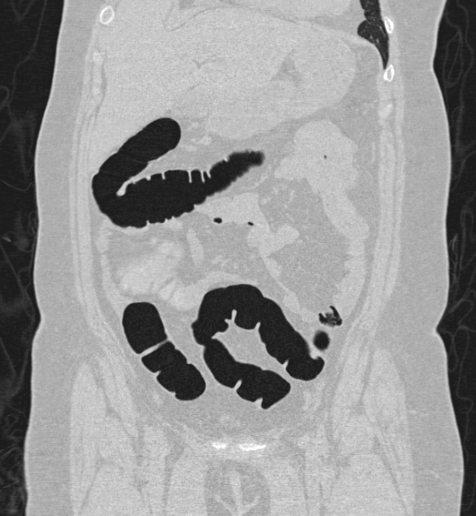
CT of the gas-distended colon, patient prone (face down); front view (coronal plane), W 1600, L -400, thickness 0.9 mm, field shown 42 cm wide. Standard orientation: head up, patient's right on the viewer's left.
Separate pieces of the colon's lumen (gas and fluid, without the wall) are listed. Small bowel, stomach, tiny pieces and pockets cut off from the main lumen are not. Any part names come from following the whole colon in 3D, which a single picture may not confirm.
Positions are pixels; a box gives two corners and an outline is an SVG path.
Colon lumen: 6 pieces.
| Part | Side | Place | Width | Content |
| --- | --- | --- | --- | --- |
| transverse colon | on the patient's right | outline M161 118H169L178 125L176 145L153 158L151 165L148 160L123 181L115 192L117 197L125 194L129 184L143 178L149 181L160 174L165 179L169 170L185 171L189 183L192 171L197 170L204 183V172L210 178L212 168L233 155L258 153L260 162L250 164L226 186L194 203L189 211L165 217L161 222L146 219L141 227L121 226L101 210L94 196L93 178L131 137Z | 3.6 cm | almost all gas |
| cecum | on the patient's right | outline M174 241L178 245L173 249L174 256L169 257L166 263L177 276L175 285L191 289V293L184 297L189 306L180 312L169 307L168 297L159 294L151 298L131 295L122 282L119 269L120 263L133 258L130 255L133 251L151 248L171 250Z | 3.9 cm | filled with fluid, untagged (50 HU) |
| sigmoid colon | on the patient's right | x1=123 y1=303 x2=165 y2=352 | 3.3 cm | gas only |
| sigmoid colon | on the patient's right | outline M166 342L171 343L173 348L184 357L185 362L191 364L203 379L204 389L195 398H177L174 390L167 389L158 380L157 377L161 370L153 371L144 364L142 358Z | 2.8 cm | gas-filled, no fluid |
| sigmoid colon | across the midline | outline M236 285L257 288L264 298L275 303L304 340L309 357L323 361L313 378L292 376L286 369L289 359L282 363L269 353L259 331L261 322L257 321L253 328H243L236 324L237 310L233 308L230 318L223 319L227 327L210 338L220 342L236 362L271 371L288 383V391L266 408L262 407L261 396L250 400L237 392L241 378L232 387L215 378L204 358L206 347L197 341L192 327L208 292Z | 2.9 cm | filled with gas |
| junction of the sigmoid and descending colon | on the patient's left | x1=315 y1=332 x2=328 y2=348 | 1.1 cm | gas-filled, no fluid |